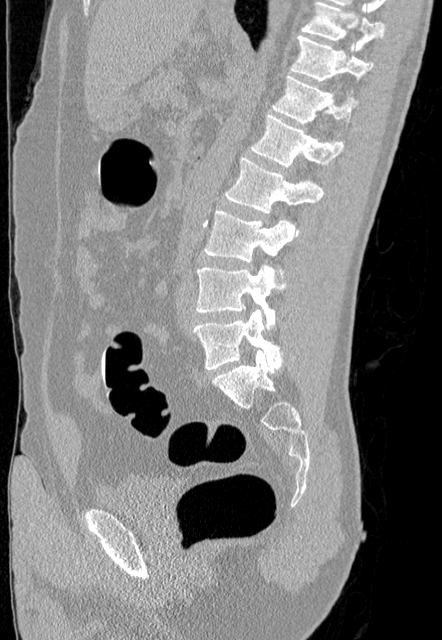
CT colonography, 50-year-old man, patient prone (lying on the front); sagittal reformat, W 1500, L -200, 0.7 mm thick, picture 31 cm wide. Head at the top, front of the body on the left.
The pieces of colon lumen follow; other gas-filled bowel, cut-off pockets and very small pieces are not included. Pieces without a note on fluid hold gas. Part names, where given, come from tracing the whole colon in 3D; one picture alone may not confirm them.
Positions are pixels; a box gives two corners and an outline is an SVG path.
The plane lies 1 cm left of the midline. 4 separate pieces of colon lumen.
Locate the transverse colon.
x1=95 y1=139 x2=156 y2=205, 3.7 cm wide, almost all gas.
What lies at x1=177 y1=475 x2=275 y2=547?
Rectum, 4.2 cm wide.
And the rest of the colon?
Sigmoid colon, outline M125 332L135 334L141 346L140 362L129 364L126 370H142L146 374L148 380L140 384V391L151 387L164 395L167 406L160 411V415L163 418L168 414L169 417L156 436L143 434L132 425L136 417L134 411L123 415L114 409L110 401L113 389L102 378L103 350L109 347L120 349L122 346L114 339Z, 2.1 cm wide, a little fluid, tagged bright, near 940 HU, up to 4 mm deep, fluid at x1=101 y1=354 x2=105 y2=377.
Rectosigmoid region, x1=169 y1=422 x2=244 y2=466, 2.5 cm wide.